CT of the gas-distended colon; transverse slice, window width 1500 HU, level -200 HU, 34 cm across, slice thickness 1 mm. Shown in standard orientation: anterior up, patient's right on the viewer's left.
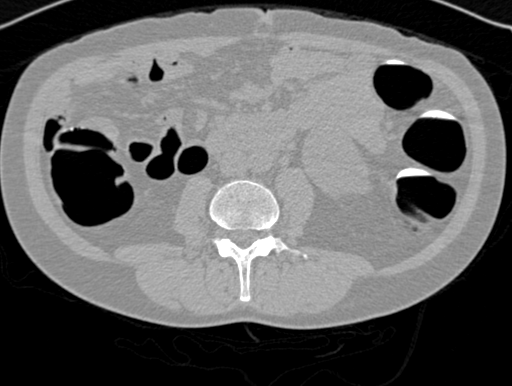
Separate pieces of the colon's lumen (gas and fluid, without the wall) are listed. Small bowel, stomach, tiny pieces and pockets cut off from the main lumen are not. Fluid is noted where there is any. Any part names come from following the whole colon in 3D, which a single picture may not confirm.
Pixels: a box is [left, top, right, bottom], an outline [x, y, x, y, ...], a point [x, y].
The fluid lies against the anterior wall of the bowel, so the patient is prone.
Height: about 5 cm above the iliac crests. 4 separate pieces of colon lumen.
1. Ascending colon near the hepatic flexure, on the patient's right: [52, 129, 132, 225]; 3.8 cm wide.
2. Transverse colon, on the patient's left: [374, 65, 431, 109]; 2.8 cm wide; gas-filled; some tagged residue lies along the wall.
3. Descending colon, on the patient's left: [397, 168, 455, 217]; 2.3 cm wide; fluid fills about 10%, contrast-tagged, about 1010 HU, up to 8 mm deep, fluid at [398, 168, 428, 179].
4. Transverse colon, on the patient's left: [403, 111, 465, 171]; 3.5 cm wide; about 10% fluid, tagged (910 HU), up to 7 mm deep, fluid at [421, 111, 455, 121].